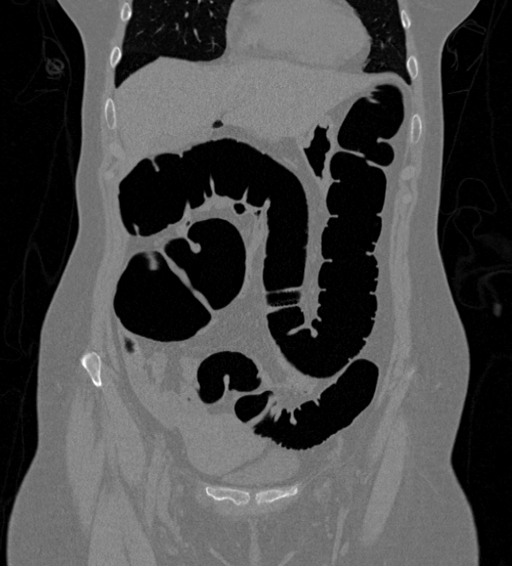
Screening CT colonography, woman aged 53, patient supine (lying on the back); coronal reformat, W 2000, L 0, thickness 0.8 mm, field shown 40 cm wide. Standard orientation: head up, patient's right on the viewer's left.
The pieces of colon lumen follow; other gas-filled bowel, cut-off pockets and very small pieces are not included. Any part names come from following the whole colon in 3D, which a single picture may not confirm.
In pixels: boxes by their left, top, right and bottom edges, outlines as x,y pairs in turn, points as (x, y).
8 separate pieces of colon lumen.
1. Upper cecum or lowest ascending colon, on the patient's right: outline (156,253,210,315,193,335,181,340,161,341,134,333,125,327,114,307,118,282,131,259,143,254,147,267,157,270); 5.3 cm wide; gas only.
2. Transverse colon near the hepatic flexure, across the midline: outline (222,139,247,144,292,173,300,183,306,205,307,236,302,247,305,256,299,286,266,289,263,272,271,201,267,197,261,206,247,202,248,186,240,199,222,196,215,191,210,174,210,196,204,190,203,202,193,208,187,200,178,220,146,235,140,233,134,222,134,234,125,226,119,186,141,161,149,160,158,172,156,157,171,154,182,158,184,151,194,146); 4.4 cm wide; no fluid.
3. Cecum, on the patient's right: outline (216,218,227,221,237,230,244,249,241,286,235,296,219,308,211,306,193,287,186,271,165,251,171,241,183,238,194,254,199,253,201,245,190,239,189,229,196,222); 4.1 cm wide; gas-filled, no fluid.
4. Sigmoid colon, near the midline: (l=198, t=351, r=259, b=402); 2.1 cm wide; filled with gas.
5. Sigmoid colon, near the midline: outline (266,391,271,392,267,395,266,402,262,409,258,414,246,421,242,421,236,414,236,402,244,396,257,396); 1.8 cm wide; gas-filled, no fluid.
6. Sigmoid colon near the descending colon, on the patient's left: outline (359,359,373,363,377,376,370,401,349,424,305,448,288,448,271,436,255,432,255,426,265,418,277,422,283,409,289,412,289,423,295,426,294,410,300,410,308,401,318,406,321,394,336,384); 3.1 cm wide; filled with gas.
7. Transverse colon near the left colic (splenic) flexure, on the patient's left: outline (384,85,399,91,402,120,390,137,375,140,391,147,391,161,365,160,385,179,375,214,380,230,373,250,364,253,373,256,377,268,375,289,368,292,376,302,373,322,364,344,337,371,312,376,282,352,267,315,296,306,303,322,286,335,307,329,317,337,312,321,322,320,319,295,326,291,319,286,319,272,333,261,322,254,322,234,329,219,339,216,327,206,330,186,341,181,331,174,331,160,339,151,365,157,358,148,343,147,338,134,353,104,363,97,379,103,373,92); 4.0 cm wide; gas-filled, no fluid.
8. Transverse colon, near the midline: (l=267, t=293, r=298, b=305); 0.9 cm wide; gas-filled, no fluid.